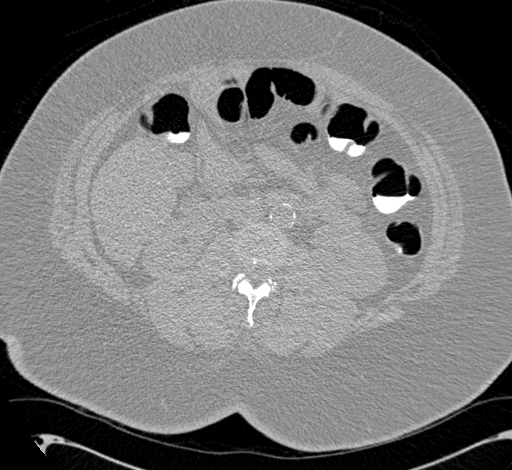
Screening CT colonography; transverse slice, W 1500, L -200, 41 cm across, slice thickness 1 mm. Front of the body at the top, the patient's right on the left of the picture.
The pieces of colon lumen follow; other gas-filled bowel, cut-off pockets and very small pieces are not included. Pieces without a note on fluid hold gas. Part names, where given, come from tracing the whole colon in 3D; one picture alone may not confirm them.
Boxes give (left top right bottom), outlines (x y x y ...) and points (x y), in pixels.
The fluid lies against the back wall of the bowel, so the patient is supine (face up).
The slice lies about 8 cm above the iliac crests. Colon lumen: 4 pieces.
1. Colon, on the patient's right: (151 94 189 142); 2.6 cm wide; 20% of it is fluid, tagged bright, near 840 HU, up to 10 mm deep, fluid at (156 130 189 142).
2. Colon, on the patient's left: outline (344 104 364 111 366 115 362 120 364 133 367 132 371 123 375 122 377 124 377 132 374 137 365 143 363 151 356 156 349 155 347 147 342 151 336 149 330 141 331 135 328 126); 2.7 cm wide; 25% of it is fluid, tagged bright, near 960 HU, up to 17 mm deep, fluid at (330 136 365 156).
3. Colon, on the patient's left: outline (383 159 390 159 402 168 405 186 410 184 412 176 419 183 417 196 404 202 390 213 381 212 374 203 373 188 391 173 389 170 373 174 374 166); 2.5 cm wide; about 35% fluid, tagged bright, near 940 HU, fluid at (374 188 416 213).
4. Colon, on the patient's left: outline (404 222 412 225 416 229 419 236 419 248 410 256 405 256 399 253 399 245 403 251 407 251 406 249 404 249 403 245 405 244 402 241 398 242 391 240 387 235 387 230 389 227 396 227); 1.5 cm wide; 5% of it is fluid, tagged bright, near 250 HU, fluid at (398 245 407 256).
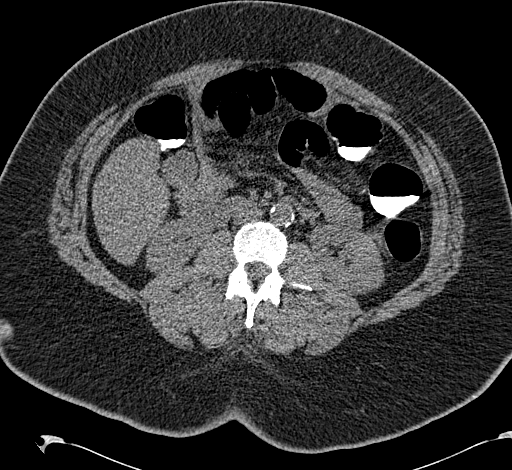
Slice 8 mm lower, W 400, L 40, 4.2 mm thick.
4 separate pieces of colon lumen.
1. Colon, on the patient's right: (135 96 184 147); 2.8 cm wide; 15% of it is fluid, tagged bright, near 940 HU, up to 10 mm deep, fluid at (158 136 184 147).
2. Colon, on the patient's left: outline (339 106 350 109 346 118 361 114 373 117 379 123 377 140 373 142 363 157 353 161 340 152 342 139 328 125 331 112); 2.9 cm wide; fluid fills about 20%, tagged bright, near 960 HU, up to 14 mm deep, fluid at (340 144 371 161).
3. Colon, on the patient's left: (370 165 420 216); 3.6 cm wide; about 35% fluid, contrast-tagged, about 960 HU, up to 19 mm deep, fluid at (373 193 417 216).
4. Colon, on the patient's left: (386 221 418 259); 2.4 cm wide.
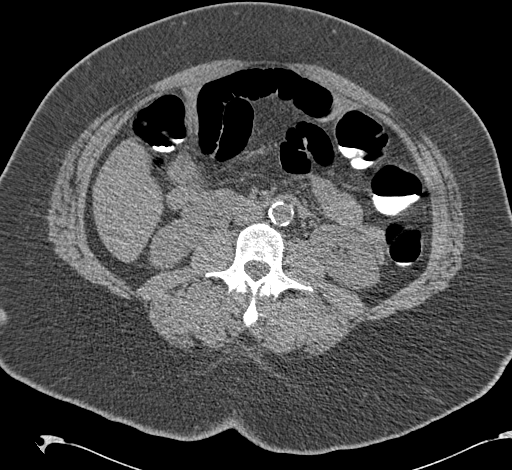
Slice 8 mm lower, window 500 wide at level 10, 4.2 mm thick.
The open lumen of the colon shows in 4 places.
1. Colon, on the patient's right: outline (166 96 175 97 182 105 183 133 181 140 176 142 172 149 159 151 154 149 152 144 136 131 135 125 137 124 143 130 148 130 149 119 140 113); 2.7 cm wide; 10% of it is fluid, tagged bright, near 680 HU, fluid at (152 137 181 151).
2. Colon, on the patient's left: outline (350 112 360 113 380 126 380 129 372 134 375 141 379 141 383 136 386 139 384 144 378 148 374 161 364 168 356 168 351 164 352 160 360 159 363 156 359 149 355 154 348 156 340 147 337 127 344 116); 2.9 cm wide; 25% of it is fluid, tagged (880 HU), fluid at (340 145 375 168).
3. Colon, on the patient's left: (373 167 420 214); 2.6 cm wide; 45% of it is fluid, tagged bright, near 810 HU, up to 19 mm deep, fluid at (374 191 419 214).
4. Colon, on the patient's left: (391 235 419 265); 1.9 cm wide; fluid fills about 10%, contrast-tagged, about 230 HU, up to 5 mm deep, fluid at (396 260 411 265).